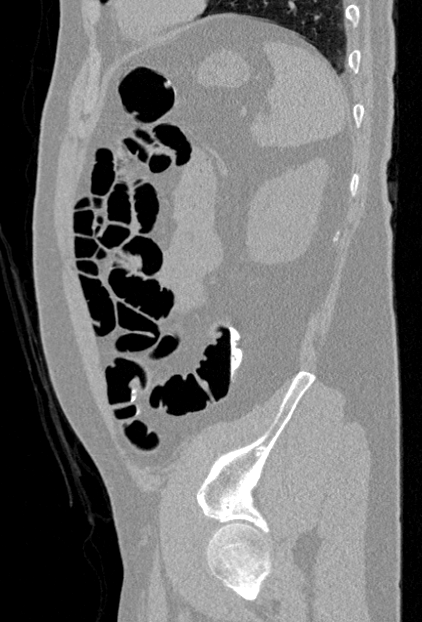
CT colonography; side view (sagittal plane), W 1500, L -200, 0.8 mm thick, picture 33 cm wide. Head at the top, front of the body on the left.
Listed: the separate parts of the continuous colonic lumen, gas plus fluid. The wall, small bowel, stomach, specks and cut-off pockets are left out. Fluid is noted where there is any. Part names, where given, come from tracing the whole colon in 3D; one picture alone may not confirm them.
Pixels: a box is [left, top, right, bottom], an outline [x, y, x, y, ...], a point [x, y].
Patient supine (face up): fluid settles along the posterior wall.
The plane lies 10 cm left of the midline. 6 separate pieces of colon lumen.
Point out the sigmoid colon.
Outline [116, 359, 124, 359, 137, 365, 142, 370, 144, 384, 142, 384, 140, 377, 135, 374, 127, 383, 127, 386, 131, 390, 134, 388, 134, 400, 111, 404, 108, 396, 106, 369, 107, 367, 115, 367], 1.7 cm wide, 5% of it is fluid, contrast-tagged, about 480 HU, up to 4 mm deep, fluid at [130, 388, 134, 400]; [115, 405, 138, 418], 0.8 cm wide; outline [136, 420, 141, 422, 146, 427, 145, 433, 147, 436, 151, 432, 155, 434, 157, 443, 154, 446, 147, 449, 140, 447, 133, 443, 126, 435, 125, 428], 1.5 cm wide.
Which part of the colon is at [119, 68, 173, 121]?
Splenic flexure, 3.3 cm wide.
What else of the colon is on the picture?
Junction of the sigmoid and descending colon, outline [189, 374, 193, 376, 208, 397, 202, 409, 186, 411, 177, 415, 167, 412, 168, 406, 163, 405, 161, 399, 158, 400, 156, 407, 151, 405, 151, 393, 156, 386, 164, 386, 174, 375, 179, 375, 182, 380, 186, 380], 2.6 cm wide.
Descending colon near the sigmoid colon, outline [231, 327, 238, 334, 238, 338, 234, 342, 235, 348, 241, 351, 241, 359, 234, 370, 233, 381, 228, 382, 225, 395, 216, 400, 208, 381, 198, 374, 197, 369, 201, 367, 201, 361, 208, 359, 204, 354, 206, 348, 209, 345, 216, 345, 217, 339, 223, 335, 221, 328], 2.4 cm wide, about 25% fluid, tagged (830 HU), up to 12 mm deep, fluid at [227, 327, 241, 381].